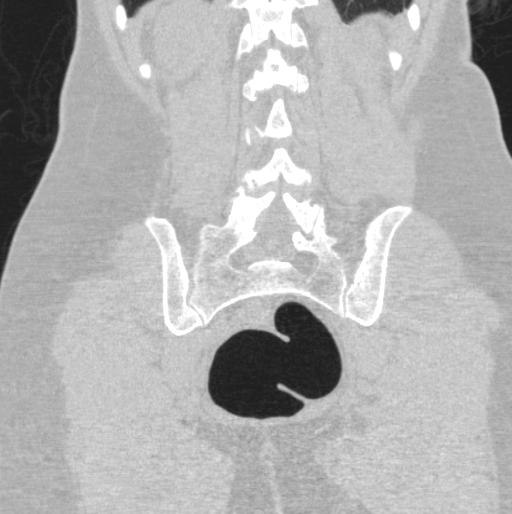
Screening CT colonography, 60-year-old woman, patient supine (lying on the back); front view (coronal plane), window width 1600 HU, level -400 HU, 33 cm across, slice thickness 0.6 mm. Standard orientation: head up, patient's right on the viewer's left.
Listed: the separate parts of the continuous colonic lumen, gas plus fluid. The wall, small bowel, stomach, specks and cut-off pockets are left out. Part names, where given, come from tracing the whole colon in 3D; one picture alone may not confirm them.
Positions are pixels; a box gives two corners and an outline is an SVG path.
The open lumen of the colon shows in one place.
1. Rectum near the sigmoid colon, near the midline: x1=209 y1=303 x2=340 y2=417; 4.3 cm wide; gas-filled, no fluid.